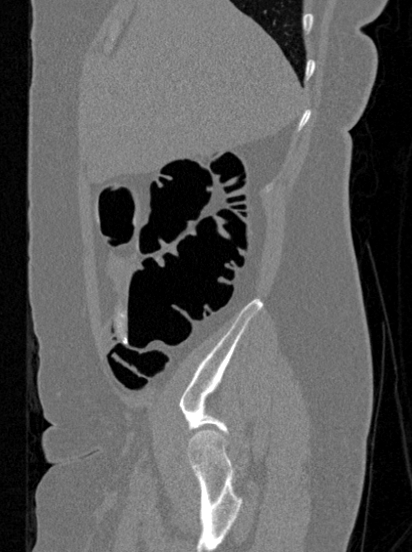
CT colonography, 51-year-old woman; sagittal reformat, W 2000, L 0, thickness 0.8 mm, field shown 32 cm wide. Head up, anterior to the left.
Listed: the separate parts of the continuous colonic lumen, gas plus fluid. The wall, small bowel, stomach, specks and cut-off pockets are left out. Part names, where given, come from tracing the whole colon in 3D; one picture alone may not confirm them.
Boxes give (left top right bottom), outlines (x y x y ...) and points (x y), in pixels.
Position: prone (lying on the front), as the fluid layers on the front side.
The plane lies 11 cm right of the midline. The open lumen of the colon shows in 4 places.
1. Transverse colon: (99 187 133 245); 2.6 cm wide; gas, with bright residue at its wall.
2. Cecum near the ascending colon: outline (225 209 244 223 246 242 245 248 235 248 243 258 241 265 233 259 223 263 233 271 232 279 216 279 232 286 226 303 215 310 204 303 201 319 193 319 185 309 171 303 190 324 184 339 169 344 154 338 142 347 124 343 116 331 118 314 113 308 113 289 129 289 133 275 145 268 142 262 147 258 164 267 166 253 178 257 177 246 187 236 197 235 196 226 204 218 210 216 218 235 230 240 231 235 223 225 228 220 217 214); 4.2 cm wide; about 5% fluid, about 170 HU, up to 14 mm deep, fluid at (112 288 129 343).
3. Transverse colon near the right colic (hepatic) flexure: outline (179 160 194 162 209 173 211 184 205 186 205 191 210 196 197 217 187 219 185 227 174 239 166 242 158 237 159 248 144 253 140 249 140 233 152 211 151 184 154 181 161 188 164 184 160 177 172 180 171 175 161 171 166 165); 3.4 cm wide; gas-filled, no fluid.
4. Right colic (hepatic) flexure running into the ascending colon: outline (226 153 232 154 239 160 243 167 245 176 242 179 244 182 243 184 232 189 229 192 226 192 224 188 235 184 238 181 240 175 234 175 224 181 221 181 221 174 214 172 211 168 211 164); 1.7 cm wide; filled with gas.